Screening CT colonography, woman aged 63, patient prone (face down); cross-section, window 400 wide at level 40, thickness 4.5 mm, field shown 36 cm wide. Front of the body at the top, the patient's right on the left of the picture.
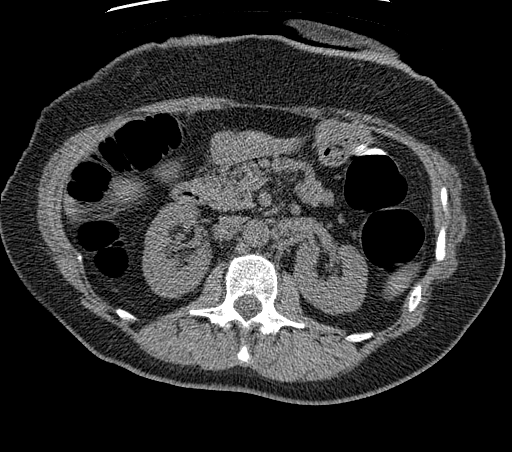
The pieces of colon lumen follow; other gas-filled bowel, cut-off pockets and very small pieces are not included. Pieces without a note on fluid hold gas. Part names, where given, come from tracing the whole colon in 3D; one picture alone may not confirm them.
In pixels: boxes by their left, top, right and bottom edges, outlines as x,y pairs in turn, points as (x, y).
Level: about 9 cm above the top of the iliac crests. 11 separate pieces of colon lumen.
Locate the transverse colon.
On the patient's right, (l=76, t=165, r=106, b=187), 1.4 cm wide; on the patient's right, (l=102, t=146, r=117, b=165), 0.4 cm wide; on the patient's right, (l=108, t=141, r=127, b=167), 0.4 cm wide; on the patient's right, outline (138,121,145,124,160,154,155,161,141,168,135,165,130,159,116,137,127,125), 2.1 cm wide; on the patient's right, (l=148, t=118, r=166, b=150), 0.4 cm wide; on the patient's right, outline (161,115,169,117,175,122,179,133,179,138,178,141,174,144,171,144,169,142,156,118,157,116), 1.0 cm wide; on the patient's left, (l=345, t=149, r=405, b=208), 3.4 cm wide, 5% of it is fluid, tagged (350 HU), up to 6 mm deep, fluid at (l=361, t=149, r=385, b=156).
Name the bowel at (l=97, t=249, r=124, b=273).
Hepatic flexure, 1.7 cm wide.
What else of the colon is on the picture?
Hepatic flexure, on the patient's right, (l=71, t=184, r=98, b=199), 0.9 cm wide.
Hepatic flexure, on the patient's right, (l=81, t=223, r=116, b=248), 1.7 cm wide.
Descending colon, on the patient's left, (l=363, t=211, r=423, b=264), 3.5 cm wide.
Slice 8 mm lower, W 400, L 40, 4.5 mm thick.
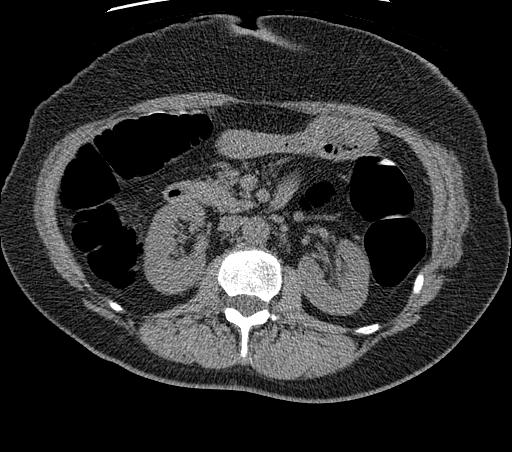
9 separate pieces of colon lumen.
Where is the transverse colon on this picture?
Transverse colon running into the hepatic flexure, on the patient's right, (l=62, t=160, r=115, b=206), 2.5 cm wide; on the patient's right, (l=80, t=147, r=106, b=166), 0.6 cm wide; on the patient's right, outline (152,115,174,116,188,146,182,145,179,151,163,158,161,164,149,171,123,176,95,140,103,140,104,134,110,132,118,142,120,138,115,127,125,121,141,124,142,118,149,119), 3.4 cm wide; on the patient's right, (l=181, t=115, r=197, b=142), 0.6 cm wide; on the patient's right, (l=195, t=116, r=209, b=133), 0.8 cm wide; on the patient's left, (l=351, t=158, r=411, b=218), 3.4 cm wide, under 5% fluid, tagged bright, near 270 HU, up to 6 mm deep, fluid at (l=379, t=160, r=393, b=167).
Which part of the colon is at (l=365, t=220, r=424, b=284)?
Descending colon, 3.7 cm wide.
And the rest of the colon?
Hepatic flexure, on the patient's right, outline (94,211,114,212,115,219,123,231,130,235,132,241,131,264,111,278,100,276,90,263,90,254,104,249,109,241,101,241,83,249,74,239,73,233,78,225,89,225,96,221,87,217,77,219,77,215), 2.1 cm wide.
Sigmoid colon, on the patient's left, (l=309, t=188, r=325, b=202), 0.7 cm wide.
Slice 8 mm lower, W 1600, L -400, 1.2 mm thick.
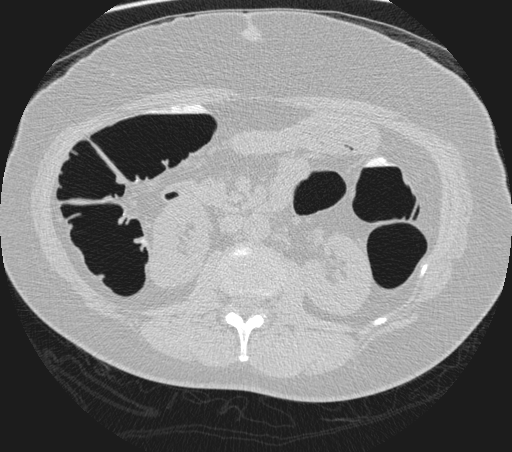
Colon lumen: 6 pieces.
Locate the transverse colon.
Transverse colon running into the hepatic flexure, on the patient's right, outline (83,141,89,143,114,174,114,181,124,186,121,195,115,192,113,196,109,193,100,198,57,197,58,189,62,188,59,181,59,176,63,173,62,167,70,159,70,153,78,155,79,153,73,148), 3.1 cm wide; on the patient's right, outline (191,105,201,106,214,120,209,140,173,166,169,166,168,158,161,159,164,169,150,178,146,175,142,179,136,173,133,180,127,178,91,138,120,121,142,116,147,110), 3.9 cm wide, fluid fills about 10%, contrast-tagged, about 270 HU, up to 8 mm deep, fluid at (l=143, t=105, r=210, b=115); on the patient's left, (l=353, t=158, r=414, b=221), 3.5 cm wide, fluid fills about 5%, tagged bright, near 330 HU, up to 8 mm deep, fluid at (l=365, t=158, r=394, b=168).
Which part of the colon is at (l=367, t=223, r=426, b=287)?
Descending colon, 3.6 cm wide.
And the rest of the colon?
Hepatic flexure, on the patient's right, outline (106,204,121,208,118,225,125,220,127,225,135,219,142,233,132,242,140,244,140,252,144,248,146,251,144,280,140,288,128,295,115,292,103,281,104,273,94,273,89,268,85,255,72,239,70,233,74,226,68,222,82,213,78,211,66,217,61,209,63,205), 3.5 cm wide.
Sigmoid colon, on the patient's left, (l=294, t=172, r=345, b=214), 2.5 cm wide.